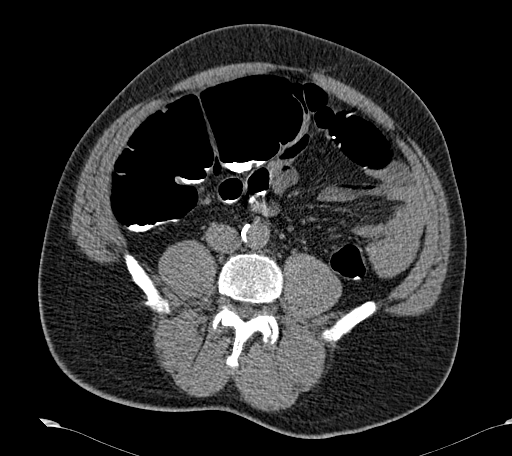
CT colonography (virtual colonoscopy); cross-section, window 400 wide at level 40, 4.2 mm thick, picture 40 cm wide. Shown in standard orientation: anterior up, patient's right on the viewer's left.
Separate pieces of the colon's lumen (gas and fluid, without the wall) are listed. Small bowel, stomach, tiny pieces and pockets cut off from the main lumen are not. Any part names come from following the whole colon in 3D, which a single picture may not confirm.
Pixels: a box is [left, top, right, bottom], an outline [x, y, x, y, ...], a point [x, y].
The fluid lies against the back wall of the bowel, so the patient is supine.
The slice lies at the iliac crests. 4 separate pieces of colon lumen.
1. Colonic loop, on the patient's right: outline [190, 96, 197, 102, 212, 159, 210, 165, 201, 168, 201, 181, 186, 182, 180, 173, 174, 174, 172, 181, 193, 188, 195, 202, 173, 221, 144, 230, 131, 229, 113, 207, 115, 178, 129, 174, 117, 170, 117, 162, 125, 150, 136, 151, 129, 143, 150, 117, 159, 112, 166, 114, 170, 105]; 4.8 cm wide; under 5% fluid, tagged bright, near 530 HU, fluid at [184, 177, 193, 182] and [128, 220, 162, 230].
2. Colonic loop, across the midline: [202, 77, 301, 170]; 5.8 cm wide; 5% of it is fluid, tagged bright, near 1560 HU, up to 10 mm deep, fluid at [226, 158, 264, 170].
3. Colonic loop, on the patient's left: outline [340, 115, 347, 119, 351, 117, 357, 119, 370, 125, 378, 132, 387, 146, 388, 155, 383, 164, 377, 166, 363, 164, 346, 152, 342, 143, 337, 140, 337, 136, 332, 134, 333, 122]; 2.8 cm wide; gas-filled; some tagged residue lies along the wall.
4. Colonic loop, on the patient's left: [332, 246, 364, 275]; 1.9 cm wide; filled with gas.